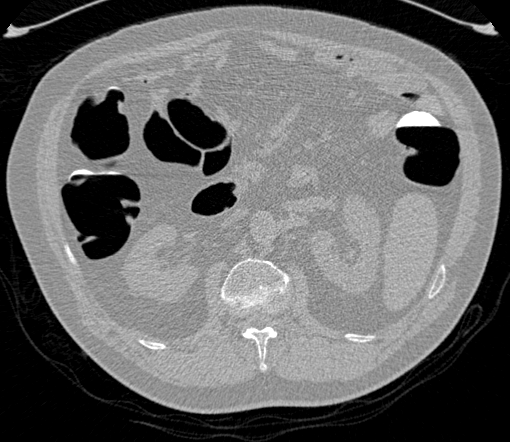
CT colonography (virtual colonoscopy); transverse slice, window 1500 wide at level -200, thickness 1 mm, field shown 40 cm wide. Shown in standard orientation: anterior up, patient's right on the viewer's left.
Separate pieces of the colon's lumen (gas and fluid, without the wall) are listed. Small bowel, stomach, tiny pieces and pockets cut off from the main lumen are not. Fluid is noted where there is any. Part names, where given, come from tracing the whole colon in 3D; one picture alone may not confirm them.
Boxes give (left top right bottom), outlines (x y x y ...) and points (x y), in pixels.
Position: prone (lying on the front), as the fluid layers on the anterior side.
Height: about 9 cm above the iliac crests. The open lumen of the colon shows in 3 places.
| Part | Side | Place | Width | Content |
| --- | --- | --- | --- | --- |
| ascending colon | on the patient's right | (62 170 139 258) | 4.1 cm | 5% of it is fluid, contrast-tagged, about 510 HU, up to 7 mm deep, fluid at (72 170 118 178) |
| transverse colon near the right colic (hepatic) flexure | on the patient's right | (71 90 128 158) | 4.0 cm | gas |
| descending colon | on the patient's left | (396 111 458 185) | 3.2 cm | fluid fills about 15%, tagged (1030 HU), up to 14 mm deep, fluid at (396 111 442 128) |